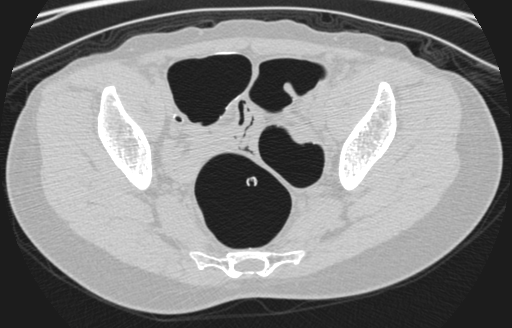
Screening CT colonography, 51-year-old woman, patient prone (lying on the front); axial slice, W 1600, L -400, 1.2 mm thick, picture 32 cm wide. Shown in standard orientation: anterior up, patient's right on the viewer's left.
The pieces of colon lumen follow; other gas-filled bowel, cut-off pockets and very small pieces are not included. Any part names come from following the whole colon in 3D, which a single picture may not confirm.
Boxes give (left top right bottom), outlines (x y x y ...) and points (x y), in pixels.
Level: about 8 cm below the top of the iliac crests. Colon lumen: 4 pieces.
1. Cecum, on the patient's right: (168 51 250 125); 3.7 cm wide; almost all gas.
2. Rectum near the sigmoid colon, near the midline: (195 154 290 247); 5.1 cm wide; filled with gas.
3. Sigmoid colon, near the midline: outline (277 59 293 59 316 64 322 68 323 75 313 87 302 94 297 93 289 81 285 81 282 89 291 101 279 110 271 111 253 101 250 91 259 76 260 65); 1.9 cm wide; no fluid.
4. Sigmoid colon, near the midline: outline (271 126 283 129 296 144 317 145 322 150 321 173 315 181 301 187 293 185 262 158 259 149 260 137 263 131); 2.5 cm wide; no fluid.